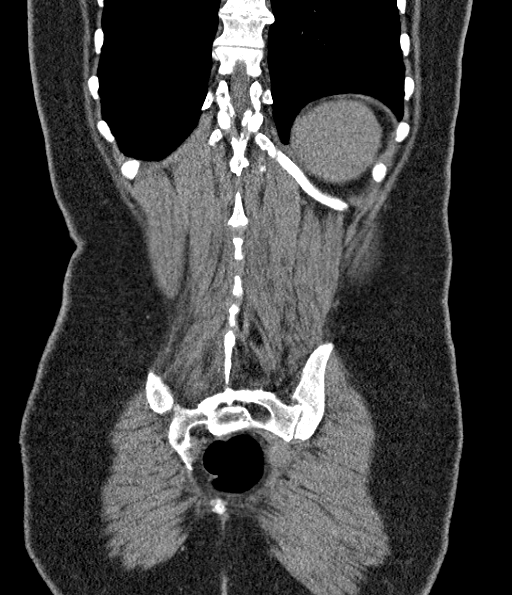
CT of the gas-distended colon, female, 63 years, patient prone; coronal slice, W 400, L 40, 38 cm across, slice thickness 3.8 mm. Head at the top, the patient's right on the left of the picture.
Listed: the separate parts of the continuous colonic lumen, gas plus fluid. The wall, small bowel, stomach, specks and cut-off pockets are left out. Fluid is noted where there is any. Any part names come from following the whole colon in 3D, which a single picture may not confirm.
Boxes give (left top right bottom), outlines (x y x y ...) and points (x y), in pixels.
Colon lumen: one piece.
1. Rectum near the sigmoid colon, near the midline: (206 438 260 488); 3.2 cm wide.